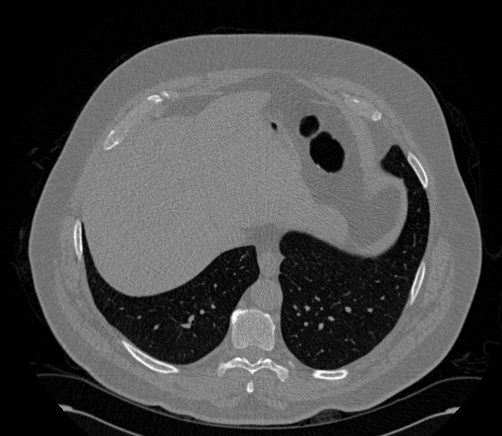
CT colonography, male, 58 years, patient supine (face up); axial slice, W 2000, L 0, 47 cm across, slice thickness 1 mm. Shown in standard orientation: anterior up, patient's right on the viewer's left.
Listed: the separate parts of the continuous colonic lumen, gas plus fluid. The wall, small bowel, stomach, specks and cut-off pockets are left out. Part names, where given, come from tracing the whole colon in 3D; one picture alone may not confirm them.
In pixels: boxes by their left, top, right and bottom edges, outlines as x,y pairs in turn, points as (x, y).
The slice lies about 23 cm above the iliac crests. The open lumen of the colon shows in 2 places.
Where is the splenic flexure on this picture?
On the patient's left, (l=300, t=116, r=318, b=135), 1.1 cm wide, no fluid; on the patient's left, (l=310, t=132, r=343, b=171), 2.6 cm wide, gas-filled, no fluid.